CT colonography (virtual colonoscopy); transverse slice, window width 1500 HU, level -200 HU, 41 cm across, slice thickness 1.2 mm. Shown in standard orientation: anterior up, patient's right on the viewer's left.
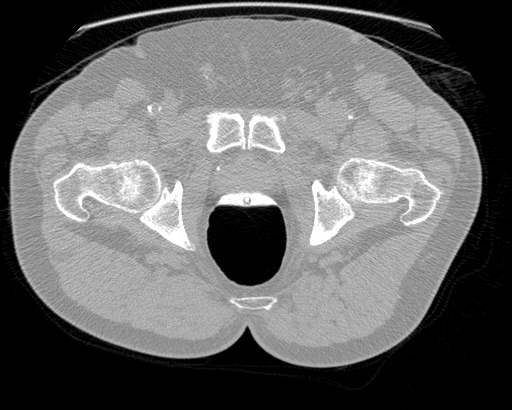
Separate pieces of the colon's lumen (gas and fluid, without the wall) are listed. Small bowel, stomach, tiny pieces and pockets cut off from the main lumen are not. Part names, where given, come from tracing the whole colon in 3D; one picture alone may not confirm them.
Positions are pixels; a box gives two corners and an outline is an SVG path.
Position: prone, as the fluid layers on the front side.
The slice lies about 15 cm below the top of the iliac crests. Colon lumen: one piece.
| Part | Side | Place | Width | Content |
| --- | --- | --- | --- | --- |
| rectum | near the midline | x1=207 y1=191 x2=285 y2=284 | 6.2 cm | about 15% fluid, contrast-tagged, about 610 HU, up to 14 mm deep, fluid at x1=216 y1=191 x2=276 y2=208 |
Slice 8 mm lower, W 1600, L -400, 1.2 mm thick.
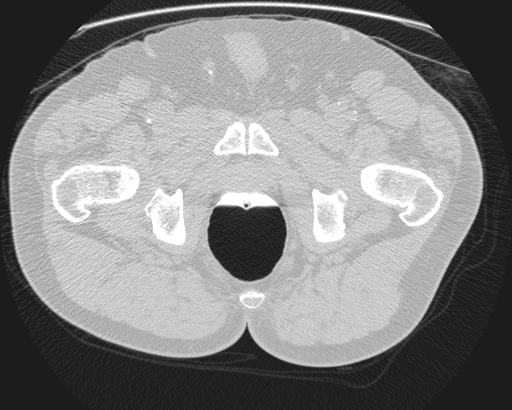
One piece of colon lumen.
| Part | Side | Place | Width | Content |
| --- | --- | --- | --- | --- |
| rectum | near the midline | x1=208 y1=191 x2=285 y2=280 | 5.3 cm | fluid fills about 15%, tagged (670 HU), up to 14 mm deep, fluid at x1=216 y1=191 x2=243 y2=208 and x1=250 y1=191 x2=277 y2=208 |
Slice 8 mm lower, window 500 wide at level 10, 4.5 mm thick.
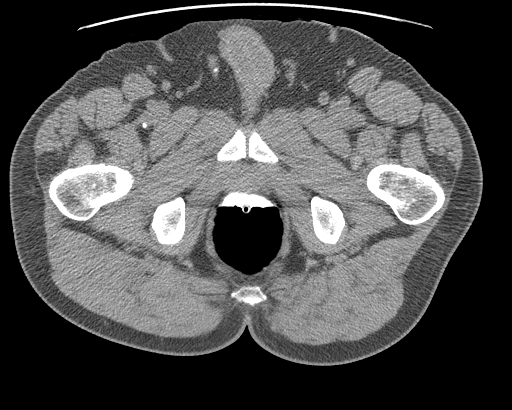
The open lumen of the colon shows in one place.
| Part | Side | Place | Width | Content |
| --- | --- | --- | --- | --- |
| rectum | near the midline | x1=215 y1=192 x2=281 y2=270 | 4.3 cm | 15% of it is fluid, tagged bright, near 660 HU, up to 14 mm deep, fluid at x1=221 y1=192 x2=242 y2=208 and x1=251 y1=195 x2=274 y2=209 |